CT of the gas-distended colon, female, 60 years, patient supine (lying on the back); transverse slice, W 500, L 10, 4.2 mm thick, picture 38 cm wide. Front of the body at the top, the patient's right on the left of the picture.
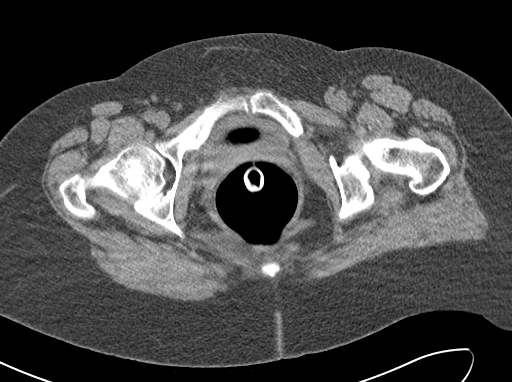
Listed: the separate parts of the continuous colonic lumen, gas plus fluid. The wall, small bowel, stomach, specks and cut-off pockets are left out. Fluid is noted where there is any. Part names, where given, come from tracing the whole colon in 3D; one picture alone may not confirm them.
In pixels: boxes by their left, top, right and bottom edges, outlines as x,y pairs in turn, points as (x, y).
Level: about 16 cm below the top of the iliac crests. Colon lumen: one piece.
1. Rectum, near the midline: (l=217, t=165, r=296, b=241); 3.4 cm wide; gas-filled; some tagged residue lies along the wall.
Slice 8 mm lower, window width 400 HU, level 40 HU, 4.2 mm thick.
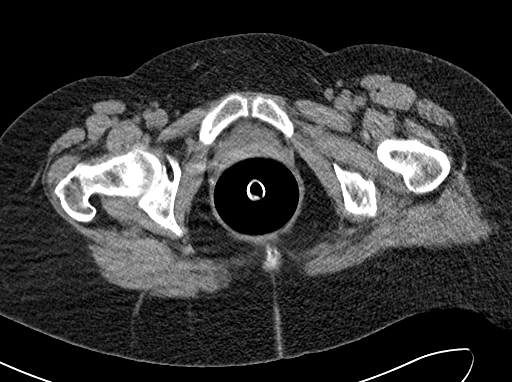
One piece of colon lumen.
1. Rectum, near the midline: (l=215, t=161, r=297, b=230) (less an island that is not lumen, at outline (252,175,258,176,264,183,267,190,266,196,263,201,258,204,253,204,250,202,245,195,245,185,249,177)); 2.4 cm wide.
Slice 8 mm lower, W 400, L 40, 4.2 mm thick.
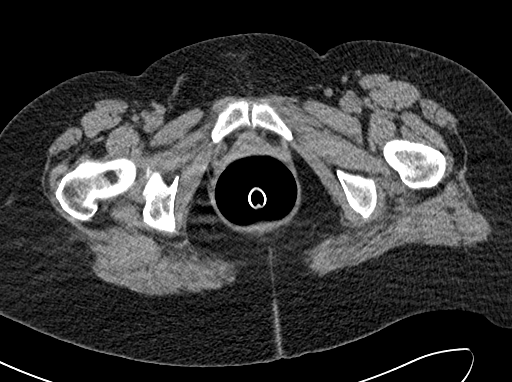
2 separate pieces of colon lumen.
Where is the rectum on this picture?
Near the midline, (l=216, t=158, r=295, b=221), 2.3 cm wide.
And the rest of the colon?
Colon, near the midline, (l=252, t=193, r=262, b=203), 0.7 cm wide, gas-filled; some tagged residue lies along the wall.